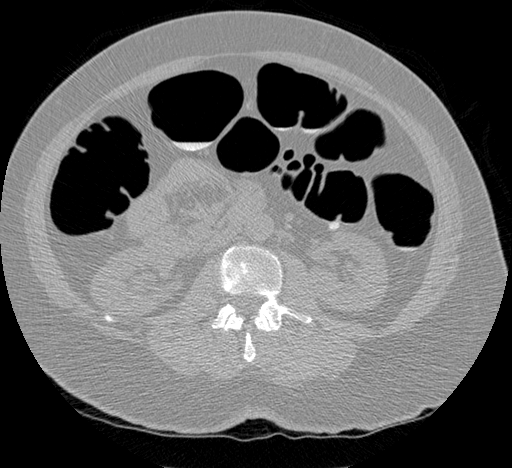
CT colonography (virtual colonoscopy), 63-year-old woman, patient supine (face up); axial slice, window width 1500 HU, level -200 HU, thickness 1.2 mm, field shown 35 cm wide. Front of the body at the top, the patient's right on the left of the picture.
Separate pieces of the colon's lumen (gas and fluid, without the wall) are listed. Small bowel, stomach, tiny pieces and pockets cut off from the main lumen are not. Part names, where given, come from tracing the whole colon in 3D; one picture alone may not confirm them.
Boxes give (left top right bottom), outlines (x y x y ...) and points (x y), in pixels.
Level: about 6 cm above the top of the iliac crests. Colon lumen: 8 pieces.
Colon, on the patient's right, at (50 117 148 234): 4.3 cm wide, gas-filled, no fluid. Colon, on the patient's right, at (148 71 242 141): 4.7 cm wide, gas-filled; some tagged residue lies along the wall. Colon, near the midline, at (217 117 278 171): 3.4 cm wide, gas only. Colon, on the patient's left, at (257 63 346 127): 3.3 cm wide, no fluid. Colon, on the patient's left, at outline (308 154 313 156 314 160 308 168 311 173 310 178 304 193 301 199 299 200 295 197 291 186 298 175 305 169 305 164 303 160 304 157): 1.0 cm wide, filled with gas. Colon, on the patient's left, at (305 164 366 221): 2.7 cm wide, gas-filled, no fluid. Colon, on the patient's left, at (315 110 383 160): 2.7 cm wide, filled with gas. Colon, on the patient's left, at (373 174 433 245): 3.7 cm wide, no fluid.
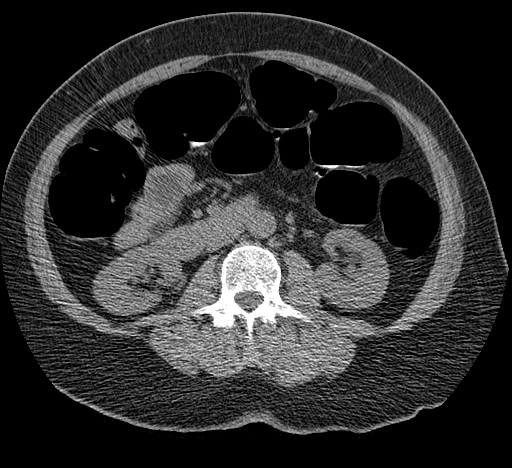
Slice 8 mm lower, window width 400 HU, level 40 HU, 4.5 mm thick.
8 separate pieces of colon lumen.
Colon, on the patient's right, at (50 131 142 235): 3.7 cm wide, gas-filled, no fluid. Colon, on the patient's right, at (136 73 238 156): 3.9 cm wide, gas-filled; some tagged residue lies along the wall. Colon, near the midline, at (213 121 269 172): 3.2 cm wide, no fluid. Colon, on the patient's left, at outline (268 62 278 62 310 76 310 93 314 99 319 81 329 84 335 90 333 100 323 108 309 108 304 116 291 125 276 126 269 123 259 112 257 105 261 96 253 91 251 84 257 70 261 77 266 75): 3.4 cm wide, gas only. Colon, on the patient's left, at (280 132 307 164): 1.8 cm wide, gas-filled, no fluid. Colon, on the patient's left, at (311 103 398 164): 3.9 cm wide, gas, with bright residue at its wall. Colon, on the patient's left, at (316 171 374 222): 3.3 cm wide, no fluid. Colon, on the patient's left, at (383 180 437 246): 3.5 cm wide, no fluid.
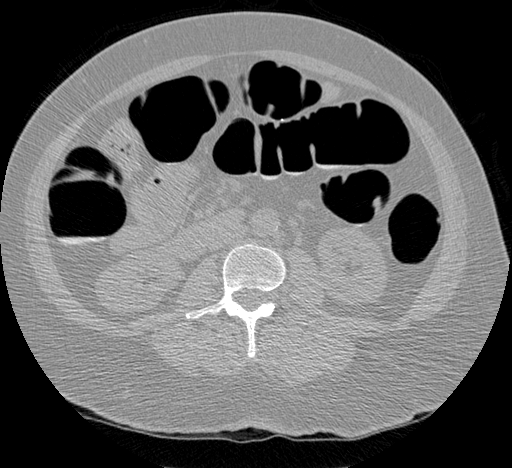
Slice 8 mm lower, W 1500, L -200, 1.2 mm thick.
The open lumen of the colon shows in 9 places.
Colon, on the patient's right, at (49 181 125 243): 4.2 cm wide, 10% of it is fluid, tagged bright, near 240 HU, up to 6 mm deep, fluid at (57 235 107 243). Colon, on the patient's right, at outline (83 147 96 150 107 160 111 168 108 168 108 171 106 171 105 174 102 173 101 175 93 168 90 169 66 163 68 162 66 161 67 158 72 151): 1.4 cm wide, filled with gas. Colon, on the patient's right, at (129 76 215 161): 4.5 cm wide, no fluid. Colon, near the midline, at outline (213 81 222 83 227 90 227 103 222 110 219 110 216 103 216 99 211 89 210 82): 1.0 cm wide, filled with gas. Colon, near the midline, at (213 119 255 173): 2.7 cm wide, filled with gas. Colon, near the midline, at (249 61 320 118): 2.6 cm wide, filled with gas. Colon, on the patient's left, at outline (364 100 384 104 400 118 408 137 407 150 401 158 387 163 320 163 310 142 311 165 293 175 284 167 278 144 277 177 261 176 260 125 272 123 276 129 302 117 308 120 321 108 341 108 350 103 355 105 359 118): 3.7 cm wide, under 5% fluid, tagged bright, near 270 HU, up to 5 mm deep, fluid at (288 171 301 175) and (261 173 277 179). Colon, on the patient's left, at (321 170 388 222): 2.6 cm wide, no fluid. Colon, on the patient's left, at (389 194 439 262): 3.2 cm wide, gas-filled, no fluid.